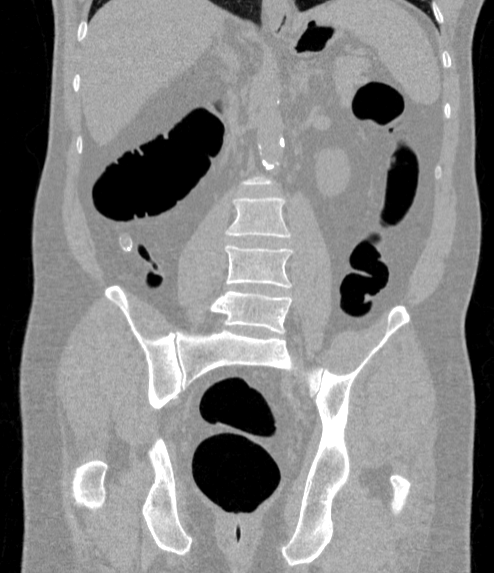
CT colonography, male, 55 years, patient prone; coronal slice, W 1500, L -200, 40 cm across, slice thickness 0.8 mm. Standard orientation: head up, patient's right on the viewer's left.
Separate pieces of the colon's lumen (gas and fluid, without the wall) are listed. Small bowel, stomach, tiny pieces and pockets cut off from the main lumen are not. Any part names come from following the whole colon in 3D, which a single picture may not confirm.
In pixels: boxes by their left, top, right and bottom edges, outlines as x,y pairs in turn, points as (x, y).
Colon lumen: 7 pieces.
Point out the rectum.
(l=193, t=434, r=279, b=511), 5.6 cm wide, gas-filled, no fluid.
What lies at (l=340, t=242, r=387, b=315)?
Descending colon near the sigmoid colon, 2.0 cm wide, filled with gas.
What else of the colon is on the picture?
Ascending colon near the right colic (hepatic) flexure, on the patient's right, outline (196,109,204,109,217,118,223,132,219,150,214,156,207,156,209,166,195,185,158,214,145,211,138,217,134,213,127,220,102,214,94,203,93,188,107,167,117,165,127,152,133,155,135,150,143,156,141,146,160,135,167,140,170,131), 4.7 cm wide, gas-filled, no fluid.
Cecum, on the patient's right, (l=148, t=273, r=161, b=285), 0.8 cm wide, gas-filled, no fluid.
Rectosigmoid region, near the midline, (l=200, t=378, r=274, b=435), 3.6 cm wide, gas-filled, no fluid.
Splenic flexure, on the patient's left, (l=352, t=83, r=403, b=124), 3.0 cm wide, gas-filled, no fluid.
Descending colon near the splenic flexure, on the patient's left, (l=382, t=147, r=417, b=224), 2.4 cm wide, filled with gas.